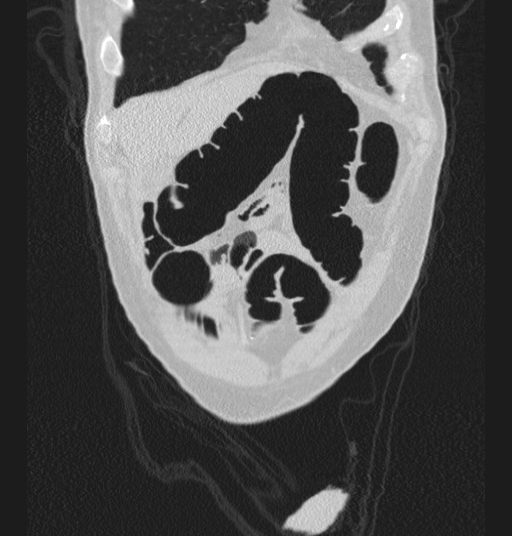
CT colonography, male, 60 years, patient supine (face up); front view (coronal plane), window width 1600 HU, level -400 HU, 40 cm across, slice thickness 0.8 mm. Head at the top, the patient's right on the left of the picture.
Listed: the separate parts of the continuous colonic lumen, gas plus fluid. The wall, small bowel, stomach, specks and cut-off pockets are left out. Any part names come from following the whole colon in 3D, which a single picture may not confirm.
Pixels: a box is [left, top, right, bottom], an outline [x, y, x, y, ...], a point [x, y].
Colon lumen: 5 pieces.
Cecum, on the patient's right, at [153, 251, 211, 304]: 4.0 cm wide, gas-filled, no fluid. Transverse colon, across the midline, at outline [304, 72, 331, 78, 357, 111, 357, 124, 347, 129, 356, 134, 354, 157, 342, 165, 348, 177, 339, 179, 347, 183, 348, 197, 330, 214, 346, 215, 361, 233, 359, 268, 345, 284, 345, 276, 328, 275, 294, 227, 290, 169, 305, 126, 301, 113, 283, 156, 225, 213, 218, 229, 180, 245, 161, 232, 156, 218, 166, 189, 174, 209, 184, 206, 176, 190, 189, 184, 177, 180, 176, 167, 185, 157, 196, 150, 203, 158, 201, 149, 209, 143, 219, 150, 213, 134, 227, 128, 231, 114, 243, 120, 239, 107, 248, 98, 261, 99, 258, 92, 267, 79]: 4.6 cm wide, no fluid. Cecum, on the patient's right, at [204, 318, 215, 334]: 0.8 cm wide, gas only. Sigmoid colon, on the patient's left, at outline [275, 254, 292, 256, 311, 267, 326, 289, 327, 304, 313, 321, 298, 323, 293, 304, 304, 297, 284, 295, 280, 281, 285, 270, 283, 264, 272, 275, 273, 296, 263, 297, 268, 302, 279, 304, 278, 318, 264, 320, 251, 315, 252, 304, 247, 300, 248, 283, 257, 267]: 2.6 cm wide, filled with gas. Transverse colon near the splenic flexure, on the patient's left, at [356, 122, 397, 201]: 2.7 cm wide, gas only.